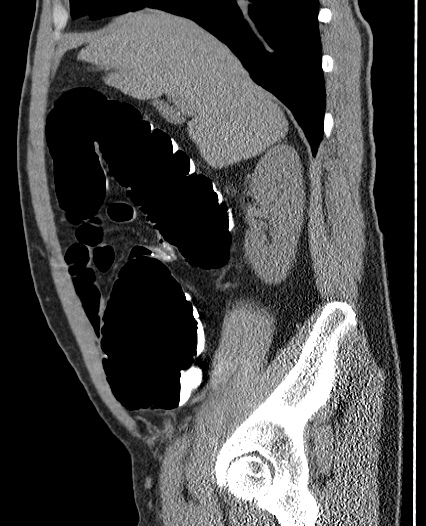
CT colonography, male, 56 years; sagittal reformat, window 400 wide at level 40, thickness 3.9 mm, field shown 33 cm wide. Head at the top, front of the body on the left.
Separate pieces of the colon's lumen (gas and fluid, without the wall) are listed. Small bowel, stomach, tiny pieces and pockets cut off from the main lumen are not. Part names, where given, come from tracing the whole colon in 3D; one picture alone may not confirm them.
Boxes give (left top right bottom), outlines (x y x y ...) and points (x y), in pixels.
Position: supine (lying on the back), as the fluid layers on the back side.
The plane lies 6 cm right of the midline. 2 separate pieces of colon lumen.
1. Stretch from the transverse colon to the ascending colon: outline (80 88 95 91 106 101 133 107 140 116 138 122 148 124 150 135 157 130 173 139 177 148 170 152 171 156 180 151 187 157 186 178 195 174 210 181 216 205 223 204 232 217 232 226 226 229 228 246 219 265 205 267 190 262 197 259 185 256 155 227 158 222 132 199 132 185 125 181 123 184 120 177 111 173 97 139 91 143 104 182 100 202 85 217 62 207 47 121 52 112 58 112 56 103); 4.9 cm wide; under 5% fluid, tagged (330 HU), up to 7 mm deep, fluid at (170 138 177 151) and (224 209 232 228).
2. Stretch from the ascending colon to the cecum: (102 258 203 408); 6.9 cm wide; 5% of it is fluid, contrast-tagged, about 990 HU, up to 13 mm deep, fluid at (191 307 203 355) and (177 374 192 405).